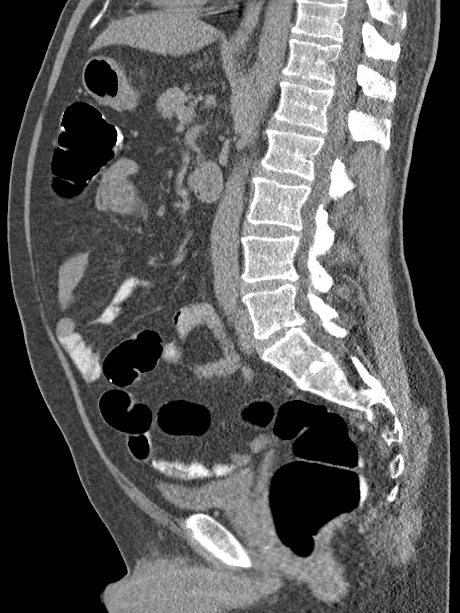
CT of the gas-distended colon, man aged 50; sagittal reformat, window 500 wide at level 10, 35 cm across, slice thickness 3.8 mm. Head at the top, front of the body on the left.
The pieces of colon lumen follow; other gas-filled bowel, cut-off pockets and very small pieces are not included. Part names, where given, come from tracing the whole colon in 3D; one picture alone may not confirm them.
In pixels: boxes by their left, top, right and bottom edges, outlines as x,y pairs in turn, points as (x, y).
The fluid lies against the back wall of the bowel, so the patient is supine.
The plane lies in the midline. 8 separate pieces of colon lumen.
Transverse colon at outline (74,104,91,106,108,126,117,127,122,137,117,149,108,150,111,157,82,184,55,174,53,166,58,148,65,152,74,151,72,147,60,143,60,137,82,143,62,125,66,110): 2.6 cm wide, under 5% fluid, tagged (290 HU), fluid at (l=110, t=130, r=122, b=149). Transverse colon at (l=56, t=181, r=75, b=193): 0.8 cm wide, filled with gas. Sigmoid colon at outline (110,391,120,391,126,395,128,400,124,410,126,415,129,415,136,407,140,406,149,412,150,420,144,430,122,430,120,427,116,427,108,422,103,415,100,403,103,396): 1.9 cm wide, no fluid. Sigmoid colon at outline (146,332,153,333,158,339,156,342,161,347,153,367,141,370,132,365,130,368,136,376,123,385,117,384,110,377,107,377,104,364,109,354,127,341,137,340): 2.2 cm wide, gas only. Sigmoid colon at (l=160, t=403, r=207, b=432): 2.2 cm wide, filled with gas. Upper rectum or lowest sigmoid colon at (l=250, t=406, r=270, b=422): 1.2 cm wide, gas only. Rectum at outline (295,462,348,471,364,479,367,487,362,504,328,517,309,534,310,546,304,553,297,552,280,535,271,496,276,475): 4.8 cm wide, fluid fills about 5%, contrast-tagged, about 270 HU, up to 8 mm deep, fluid at (l=357, t=478, r=367, b=504). Rectum near the sigmoid colon at outline (293,402,323,407,327,415,331,413,340,417,347,439,355,450,353,466,321,458,308,458,297,453,297,441,311,428,310,425,304,424,290,437,282,436,276,427,282,407): 3.0 cm wide, filled with gas.